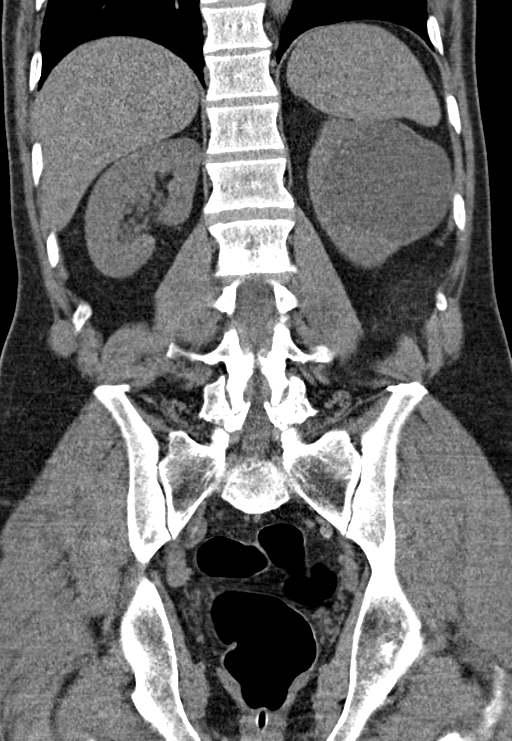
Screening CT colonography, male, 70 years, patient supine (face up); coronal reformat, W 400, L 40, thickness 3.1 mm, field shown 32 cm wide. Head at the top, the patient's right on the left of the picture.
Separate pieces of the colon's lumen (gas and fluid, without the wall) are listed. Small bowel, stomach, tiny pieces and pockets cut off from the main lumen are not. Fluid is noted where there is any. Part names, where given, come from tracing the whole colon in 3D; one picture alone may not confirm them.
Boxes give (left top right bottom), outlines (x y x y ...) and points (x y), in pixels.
Colon lumen: 4 pieces.
Colonic loop, near the midline, at (199 538 264 574): 2.2 cm wide. Rectum, near the midline, at (214 596 314 707): 4.5 cm wide. Colonic loop, near the midline, at (260 525 301 565): 1.9 cm wide. Colonic loop, on the patient's left, at outline (323 574 332 580 331 590 328 594 325 594 320 599 311 601 310 603 306 603 305 601 297 599 292 595 292 589 297 583 308 583 309 586 310 583 314 581 314 577 317 577 318 575 321 575 322 577): 1.1 cm wide.